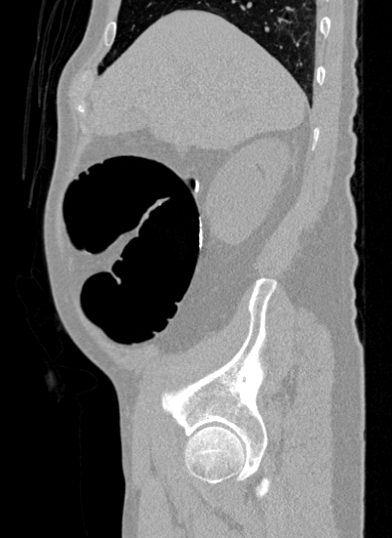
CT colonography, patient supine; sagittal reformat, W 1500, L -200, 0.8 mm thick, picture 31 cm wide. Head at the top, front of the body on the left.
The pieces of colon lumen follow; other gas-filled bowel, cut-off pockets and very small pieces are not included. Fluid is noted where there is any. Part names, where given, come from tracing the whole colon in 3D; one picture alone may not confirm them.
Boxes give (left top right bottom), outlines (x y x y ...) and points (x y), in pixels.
The plane lies 8 cm right of the midline. The open lumen of the colon shows in one place.
1. Colon: (63 156 201 343); 5.5 cm wide; under 5% fluid, tagged bright, near 800 HU, up to 3 mm deep, fluid at (198 222 201 246).